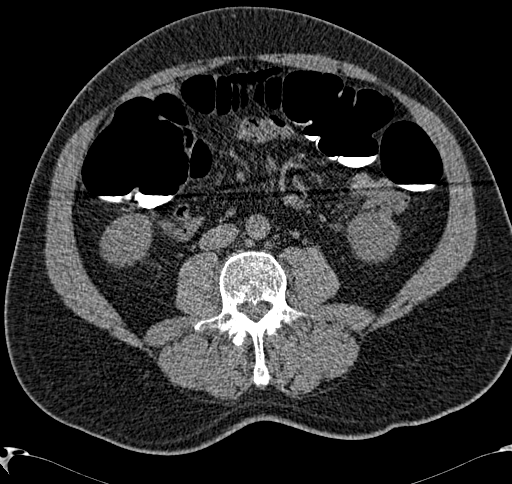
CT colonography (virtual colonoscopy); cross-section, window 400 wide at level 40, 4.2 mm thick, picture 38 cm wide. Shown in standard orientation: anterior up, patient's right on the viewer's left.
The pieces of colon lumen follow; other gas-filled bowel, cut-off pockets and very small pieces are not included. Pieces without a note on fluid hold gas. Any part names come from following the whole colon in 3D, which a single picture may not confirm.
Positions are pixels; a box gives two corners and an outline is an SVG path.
Patient supine: fluid settles along the posterior wall.
The slice lies about 3 cm above the iliac crests. Colon lumen: 8 pieces.
Colon, on the patient's right, at x1=83 y1=98 x2=186 y2=207: 5.1 cm wide, fluid fills about 5%, contrast-tagged, about 1200 HU, up to 12 mm deep, fluid at x1=98 y1=191 x2=130 y2=201 and x1=139 y1=192 x2=172 y2=207. Colon, on the patient's right, at outline M165 95L171 97L178 104V107L182 114L183 122H178L165 115L161 111L158 103L160 98Z: 1.3 cm wide. Colon, on the patient's right, at x1=184 y1=77 x2=213 y2=110: 2.0 cm wide. Colon, on the patient's right, at x1=191 y1=142 x2=209 y2=175: 1.3 cm wide. Colon, near the midline, at x1=217 y1=79 x2=229 y2=111: 0.8 cm wide. Colon, near the midline, at x1=266 y1=81 x2=279 y2=105: 1.0 cm wide. Colon, on the patient's left, at outline M298 72L338 78L341 85L335 100L342 98L345 89H351L352 112L361 91L380 96L378 127L368 134L376 147L370 162L350 166L329 158L319 147L322 136L305 132L314 120L309 117L298 121L288 115L284 101L286 79Z: 3.5 cm wide, 5% of it is fluid, contrast-tagged, about 1160 HU, up to 9 mm deep, fluid at x1=329 y1=155 x2=374 y2=166. Colon, on the patient's left, at x1=382 y1=122 x2=441 y2=190: 3.9 cm wide, about 5% fluid, contrast-tagged, about 1140 HU, up to 7 mm deep, fluid at x1=400 y1=182 x2=434 y2=190.
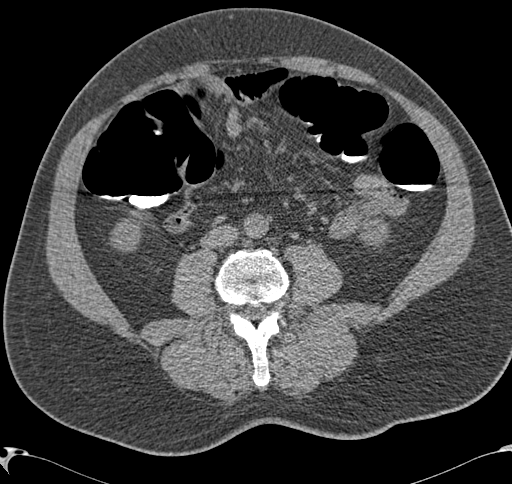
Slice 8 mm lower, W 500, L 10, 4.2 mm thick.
The open lumen of the colon shows in 4 places.
Colon, on the patient's right, at outline M163 91L179 98L198 132L212 144L210 174L200 181H188L193 150L190 146L179 163V155H173L171 168L180 185L171 189L162 202L142 207L127 198L98 196L88 188L83 176L90 153L94 150L102 161L100 138L105 137L121 111L136 102L152 126L150 134L163 136L167 122L150 112L144 103L147 97Z: 5.1 cm wide, fluid fills about 5%, contrast-tagged, about 1040 HU, fluid at outline M168 190H170V193L162 202L156 205L146 207L138 206L130 202L127 198H104L97 195V193H105L110 195H123L126 193L138 195H160Z. Colon, on the patient's left, at x1=281 y1=78 x2=299 y2=113: 1.3 cm wide. Colon, on the patient's left, at outline M310 77L327 78L338 89L350 88L358 94L367 92L384 101L387 111L381 123L357 134L364 146L360 158L348 160L338 152L325 149L321 144L324 132H313L315 123L301 116L302 94Z: 3.7 cm wide, a little fluid, tagged (880 HU), up to 7 mm deep, fluid at x1=339 y1=152 x2=361 y2=160. Colon, on the patient's left, at x1=383 y1=125 x2=438 y2=190: 3.8 cm wide, fluid fills about 5%, tagged (1130 HU), up to 6 mm deep, fluid at x1=398 y1=183 x2=430 y2=190.
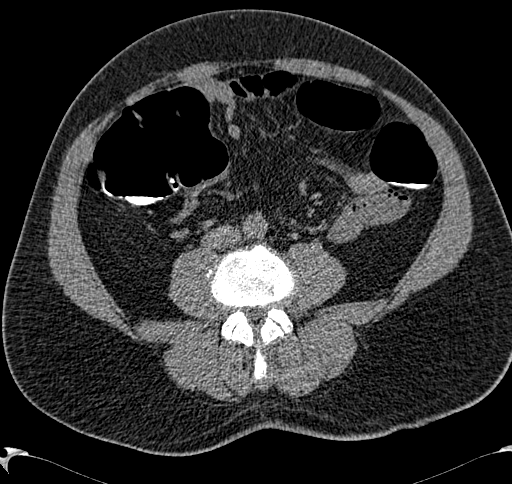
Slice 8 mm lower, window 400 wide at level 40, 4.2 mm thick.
3 separate pieces of colon lumen.
Colon, on the patient's right, at outline M183 88L197 92L205 102L204 127L211 139L223 145L224 166L207 176L204 163L190 185L183 182L178 167L173 172L166 169L161 177L168 193L147 203L108 194V172L95 154L101 139L127 109L136 127L145 130L147 119L135 107L159 93L167 94L170 113L186 120L172 92Z: 4.5 cm wide, a little fluid, contrast-tagged, about 990 HU, up to 7 mm deep, fluid at x1=118 y1=195 x2=161 y2=203. Colon, on the patient's left, at x1=297 y1=82 x2=378 y2=128: 2.9 cm wide. Colon, on the patient's left, at x1=371 y1=124 x2=435 y2=187: 3.2 cm wide, 5% of it is fluid, tagged bright, near 400 HU, up to 6 mm deep, fluid at x1=389 y1=180 x2=426 y2=187.